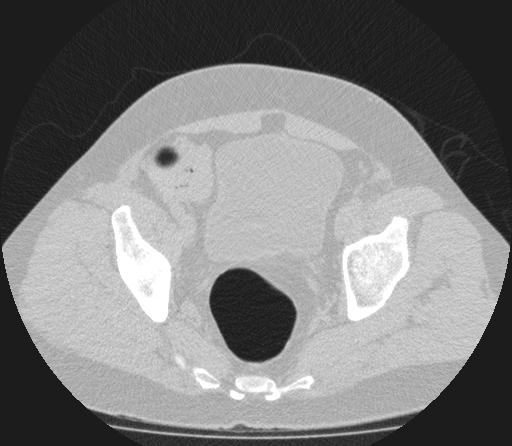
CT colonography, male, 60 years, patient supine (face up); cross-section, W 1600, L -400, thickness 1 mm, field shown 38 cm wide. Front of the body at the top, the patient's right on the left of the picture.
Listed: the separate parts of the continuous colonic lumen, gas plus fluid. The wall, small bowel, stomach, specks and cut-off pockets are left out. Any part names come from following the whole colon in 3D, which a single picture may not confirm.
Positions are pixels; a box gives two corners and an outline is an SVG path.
The slice lies about 12 cm below the top of the iliac crests. 2 separate pieces of colon lumen.
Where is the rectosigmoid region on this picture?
Near the midline, x1=210 y1=269 x2=295 y2=360, 5.3 cm wide, filled with gas.
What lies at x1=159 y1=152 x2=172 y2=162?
Cecum, 0.7 cm wide, filled with gas.